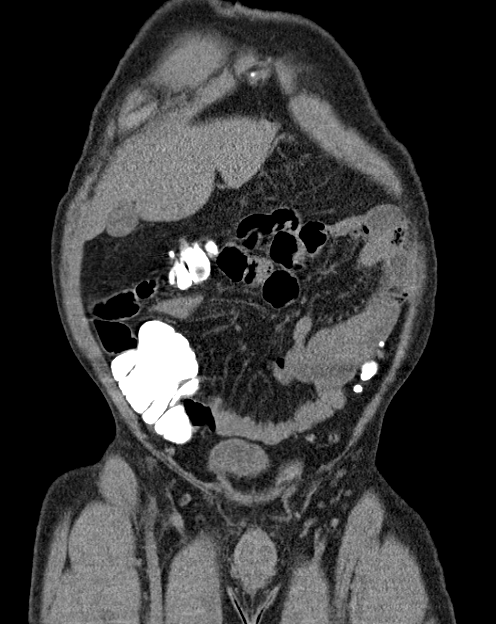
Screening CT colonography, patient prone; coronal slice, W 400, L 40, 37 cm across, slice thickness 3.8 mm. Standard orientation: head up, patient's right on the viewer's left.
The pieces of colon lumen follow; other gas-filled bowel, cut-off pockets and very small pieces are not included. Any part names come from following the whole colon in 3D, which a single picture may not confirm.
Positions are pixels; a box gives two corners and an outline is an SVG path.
The open lumen of the colon shows in 3 places.
1. Cecum near the ascending colon, on the patient's right: outline M154 322L168 325L187 343L188 355L168 371L182 375L190 370L176 385L197 381L190 392L180 394L166 407H180L187 419L189 434L181 442L157 431L156 423L136 410L113 373L114 359L138 351L142 327Z; 3.7 cm wide; fluid-filled, almost no gas, contrast-tagged, about 1060 HU.
2. Transverse colon, on the patient's right: x1=169 y1=242 x2=218 y2=288; 2.6 cm wide; fluid-filled, almost no gas, tagged (900 HU).
3. Sigmoid colon, on the patient's left: x1=363 y1=364 x2=375 y2=378; 0.8 cm wide; fluid-filled, almost no gas, tagged bright, near 1160 HU.